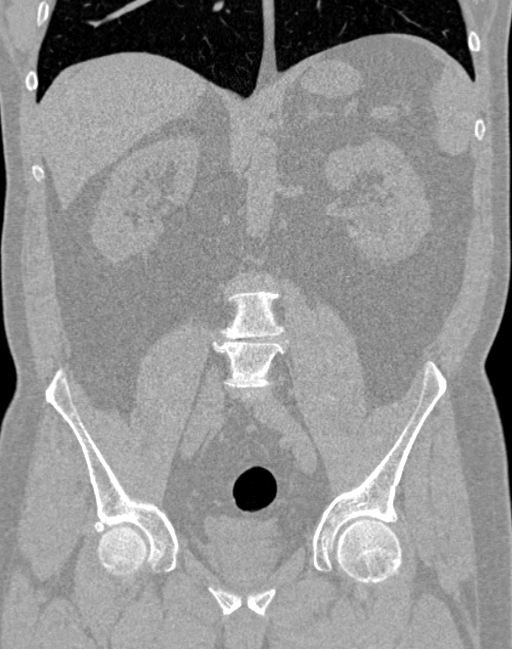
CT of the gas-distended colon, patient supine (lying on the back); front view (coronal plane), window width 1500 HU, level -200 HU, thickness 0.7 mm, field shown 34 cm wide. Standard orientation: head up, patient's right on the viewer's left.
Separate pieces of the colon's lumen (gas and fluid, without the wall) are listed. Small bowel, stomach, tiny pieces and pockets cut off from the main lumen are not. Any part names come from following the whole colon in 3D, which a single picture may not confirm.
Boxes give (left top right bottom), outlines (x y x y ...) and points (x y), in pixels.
Colon lumen: one piece.
Loop of colon, near the midline, at (233 467 275 509): 2.6 cm wide, gas only.